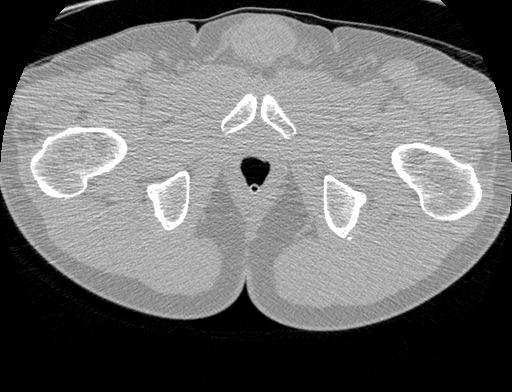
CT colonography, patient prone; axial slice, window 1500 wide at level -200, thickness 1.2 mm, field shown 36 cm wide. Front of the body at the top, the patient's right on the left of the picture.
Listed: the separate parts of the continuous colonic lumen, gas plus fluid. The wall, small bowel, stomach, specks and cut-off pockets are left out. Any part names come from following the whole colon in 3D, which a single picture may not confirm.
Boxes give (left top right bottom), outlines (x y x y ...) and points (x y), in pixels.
Height: about 19 cm below the top of the iliac crests. One piece of colon lumen.
Rectum, near the midline, at (241 158 268 184): 1.6 cm wide, filled with gas.
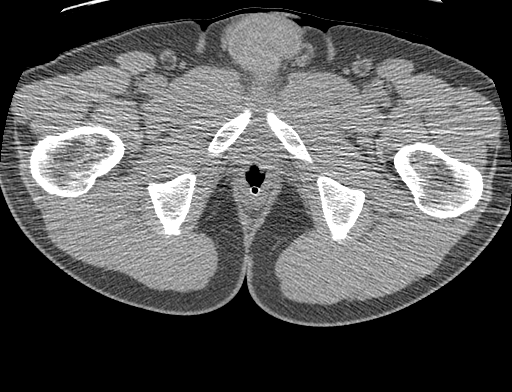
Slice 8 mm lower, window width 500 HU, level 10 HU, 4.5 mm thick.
The open lumen of the colon shows in one place.
Rectum, near the midline, at (247 169 262 185): 0.8 cm wide, gas-filled, no fluid.